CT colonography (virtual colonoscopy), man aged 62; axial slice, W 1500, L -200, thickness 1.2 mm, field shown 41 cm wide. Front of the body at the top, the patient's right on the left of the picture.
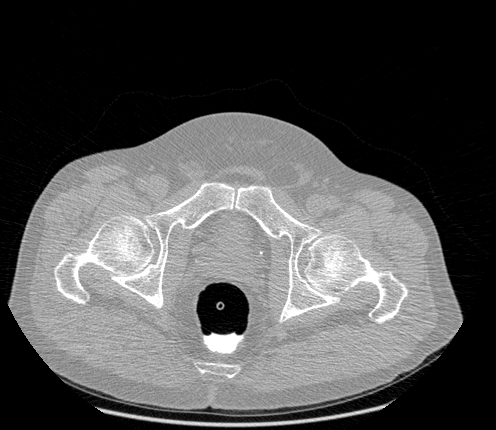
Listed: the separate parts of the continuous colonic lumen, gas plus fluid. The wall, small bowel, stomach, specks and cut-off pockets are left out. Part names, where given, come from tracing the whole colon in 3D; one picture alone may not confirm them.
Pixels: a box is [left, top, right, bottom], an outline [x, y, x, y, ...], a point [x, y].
Position: supine (face up), as the fluid layers on the posterior side.
Level: about 15 cm below the top of the iliac crests. One piece of colon lumen.
1. Rectum: [197, 283, 248, 353]; 4.1 cm wide; 25% of it is fluid, tagged bright, near 800 HU, up to 19 mm deep, fluid at [203, 331, 243, 353].